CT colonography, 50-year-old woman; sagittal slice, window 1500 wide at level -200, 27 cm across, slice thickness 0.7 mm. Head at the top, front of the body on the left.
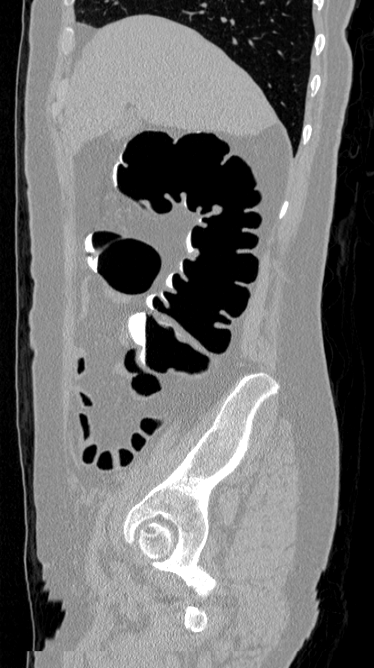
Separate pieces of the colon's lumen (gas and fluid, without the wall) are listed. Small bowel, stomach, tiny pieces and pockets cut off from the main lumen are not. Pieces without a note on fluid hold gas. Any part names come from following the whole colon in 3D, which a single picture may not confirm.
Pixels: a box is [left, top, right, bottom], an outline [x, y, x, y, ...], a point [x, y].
Position: prone (lying on the front), as the fluid layers on the front side.
The plane lies 7 cm right of the midline. 3 separate pieces of colon lumen.
1. Transverse colon: [85, 231, 160, 293]; 3.8 cm wide; fluid fills about 10%, contrast-tagged, about 820 HU, up to 11 mm deep, fluid at [85, 235, 99, 273].
2. Stretch from the hepatic flexure to the cecum-ascending junction: outline [144, 131, 164, 132, 173, 145, 190, 134, 214, 135, 228, 146, 219, 164, 240, 158, 260, 196, 242, 210, 257, 213, 258, 226, 240, 229, 257, 242, 235, 249, 257, 259, 254, 280, 233, 282, 249, 293, 245, 307, 235, 317, 220, 309, 230, 322, 212, 324, 230, 333, 223, 352, 207, 349, 147, 303, 154, 295, 170, 308, 159, 294, 178, 292, 169, 288, 167, 277, 177, 274, 188, 282, 179, 263, 200, 255, 199, 249, 187, 249, 189, 232, 206, 228, 199, 219, 218, 216, 223, 207, 214, 203, 202, 213, 199, 204, 193, 211, 185, 191, 179, 201, 165, 192, 171, 207, 157, 212, 148, 199, 122, 192, 113, 180, 114, 165]; 4.3 cm wide; under 5% fluid, contrast-tagged, about 570 HU, fluid at [113, 156, 124, 184], [186, 235, 198, 249], [166, 274, 174, 289] and [147, 295, 155, 309].
3. Cecum: outline [138, 313, 148, 317, 151, 315, 164, 329, 171, 328, 173, 336, 179, 342, 208, 358, 206, 367, 191, 373, 170, 366, 164, 372, 160, 372, 143, 362, 142, 351, 147, 348, 136, 343, 129, 328, 130, 318]; 2.6 cm wide; 20% of it is fluid, tagged bright, near 1100 HU, up to 14 mm deep, fluid at [129, 313, 147, 347] and [141, 349, 146, 362].